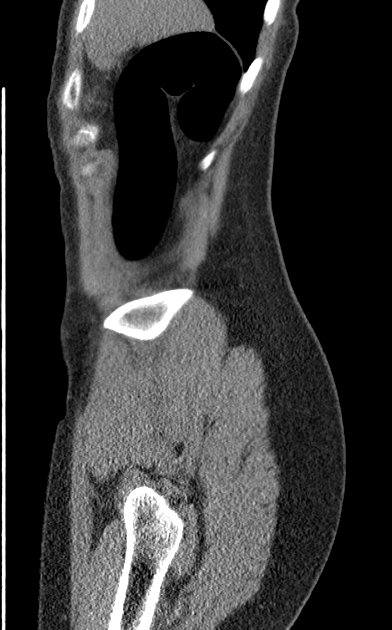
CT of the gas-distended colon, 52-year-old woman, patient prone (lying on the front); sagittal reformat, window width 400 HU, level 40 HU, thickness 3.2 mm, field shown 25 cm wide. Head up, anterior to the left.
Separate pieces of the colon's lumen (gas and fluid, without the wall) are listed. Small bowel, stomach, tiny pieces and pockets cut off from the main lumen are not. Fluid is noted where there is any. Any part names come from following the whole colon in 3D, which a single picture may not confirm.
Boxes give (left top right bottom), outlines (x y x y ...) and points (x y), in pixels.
The plane lies 11 cm left of the midline. The open lumen of the colon shows in one place.
Left colic (splenic) flexure running into the transverse colon at outline (191 34 216 37 236 62 238 74 217 119 202 136 188 132 180 116 181 102 198 83 192 81 177 94 163 85 156 87 164 100 173 157 172 186 156 238 145 251 132 254 120 241 116 224 124 168 118 90 127 68 143 52 159 42): 3.3 cm wide.